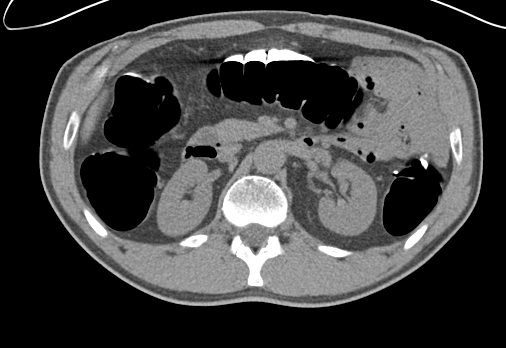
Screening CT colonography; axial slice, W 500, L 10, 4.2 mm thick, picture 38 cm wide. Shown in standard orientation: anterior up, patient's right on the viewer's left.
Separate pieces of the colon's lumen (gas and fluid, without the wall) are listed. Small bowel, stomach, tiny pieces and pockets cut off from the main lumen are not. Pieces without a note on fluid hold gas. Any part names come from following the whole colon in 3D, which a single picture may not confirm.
Pixels: a box is [left, top, right, bottom], an outline [x, y, x, y, ...], a point [x, y].
Patient prone (lying on the front): fluid settles along the front wall.
Level: about 11 cm above the iliac crests. 6 separate pieces of colon lumen.
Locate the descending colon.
On the patient's left, outline [422, 162, 436, 176, 439, 189, 435, 202, 411, 229, 404, 233, 392, 233, 384, 222, 386, 199, 396, 180, 414, 181, 421, 177, 419, 174, 402, 172, 421, 167], 3.1 cm wide, a little fluid, contrast-tagged, about 850 HU, up to 6 mm deep, fluid at [422, 162, 427, 169].
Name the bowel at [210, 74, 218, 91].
Transverse colon, 0.6 cm wide.
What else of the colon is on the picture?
Ascending colon, on the patient's right, [82, 154, 155, 229], 4.2 cm wide.
Transverse colon, on the patient's right, [105, 76, 177, 145], 3.2 cm wide.
Ascending colon, on the patient's right, [136, 152, 155, 166], 0.8 cm wide.
Transverse colon, on the patient's left, outline [271, 49, 287, 50, 309, 57, 315, 66, 344, 71, 341, 89, 351, 79, 356, 83, 349, 111, 330, 125, 329, 111, 320, 121, 305, 116, 307, 97, 294, 108, 283, 105, 278, 91, 271, 101, 262, 95, 258, 101, 252, 101, 225, 93, 221, 68, 227, 58], 3.4 cm wide, fluid fills about 15%, tagged (890 HU), up to 12 mm deep, fluid at [225, 49, 313, 64].